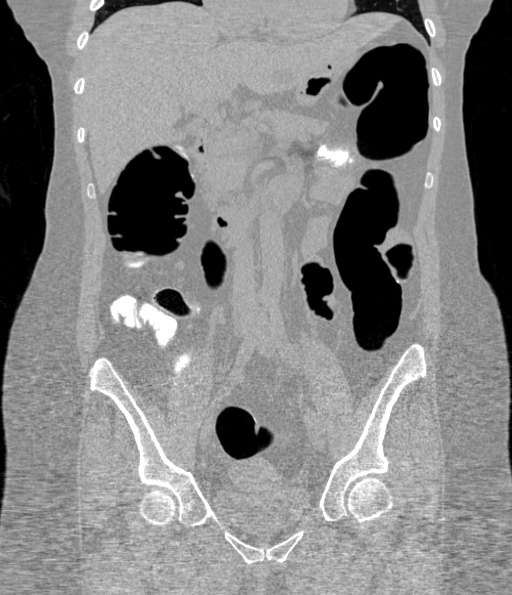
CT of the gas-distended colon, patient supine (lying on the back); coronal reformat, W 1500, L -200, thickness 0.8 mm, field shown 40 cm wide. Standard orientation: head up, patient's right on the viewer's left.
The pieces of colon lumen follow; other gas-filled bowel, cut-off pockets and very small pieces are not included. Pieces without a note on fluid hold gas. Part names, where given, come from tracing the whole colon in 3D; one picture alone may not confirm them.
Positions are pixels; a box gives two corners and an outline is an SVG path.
5 separate pieces of colon lumen.
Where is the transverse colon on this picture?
On the patient's left, outline M321 144H324L330 151H345L348 154V157L351 161H345L341 165H335L332 160L317 155V151Z, 1.1 cm wide, filled with fluid, tagged bright, near 1040 HU.
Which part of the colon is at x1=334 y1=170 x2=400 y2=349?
Descending colon, 3.8 cm wide.
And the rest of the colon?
Stretch from the right colic (hepatic) flexure to the upper cecum or lowest ascending colon, on the patient's right, x1=108 y1=146 x2=193 y2=254, 4.7 cm wide, gas, with bright residue at its wall.
Rectosigmoid region, near the midline, x1=216 y1=408 x2=270 y2=458, 2.9 cm wide.
Descending colon running into the splenic flexure, on the patient's left, x1=343 y1=44 x2=428 y2=159, 4.7 cm wide.